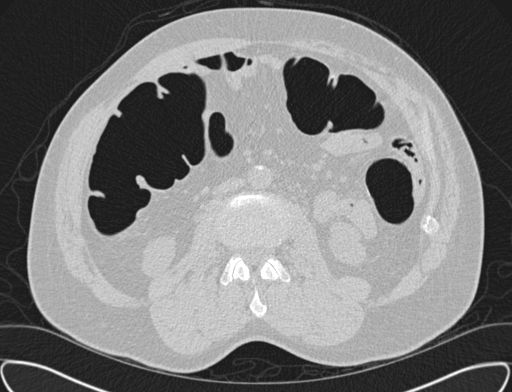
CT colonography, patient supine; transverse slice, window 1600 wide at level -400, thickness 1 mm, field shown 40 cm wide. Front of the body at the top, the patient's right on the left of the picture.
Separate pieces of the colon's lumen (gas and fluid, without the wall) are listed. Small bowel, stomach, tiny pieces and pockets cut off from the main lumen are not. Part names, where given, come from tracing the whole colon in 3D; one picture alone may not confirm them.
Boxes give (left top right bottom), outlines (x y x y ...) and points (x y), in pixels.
Level: about 6 cm above the iliac crests. Colon lumen: 4 pieces.
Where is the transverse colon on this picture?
On the patient's left, (284 58 383 134), 3.6 cm wide, no fluid.
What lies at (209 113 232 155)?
Cecum near the ascending colon, 1.6 cm wide, gas only.
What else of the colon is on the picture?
Stretch from the ascending colon to the cecum, on the patient's right, outline (170 73 194 74 203 83 203 155 192 164 182 153 188 171 181 178 175 177 166 188 154 187 144 176 136 174 138 188 149 192 147 203 135 212 127 226 114 233 103 233 96 227 88 206 91 196 105 197 101 190 89 185 97 145 110 118 122 115 118 106 125 97 139 85 153 83 156 97 163 99 163 93 170 91 159 78), 5.6 cm wide, gas-filled, no fluid.
Descending colon, on the patient's left, (366 159 413 222), 3.4 cm wide, gas-filled, no fluid.